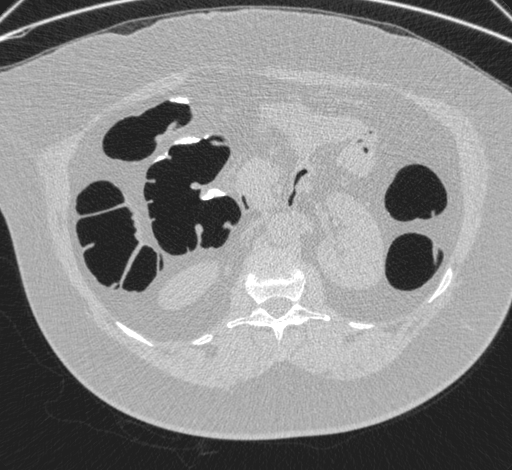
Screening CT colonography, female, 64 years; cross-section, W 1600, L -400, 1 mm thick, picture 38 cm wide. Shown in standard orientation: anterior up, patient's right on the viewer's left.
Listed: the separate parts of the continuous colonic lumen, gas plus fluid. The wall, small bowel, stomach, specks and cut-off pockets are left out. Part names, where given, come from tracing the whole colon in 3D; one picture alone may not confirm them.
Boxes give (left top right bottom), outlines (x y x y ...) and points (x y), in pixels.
Patient prone (face down): fluid settles along the front wall.
Height: about 11 cm above the iliac crests. Colon lumen: 7 pieces.
1. Hepatic flexure running into the cecum-ascending junction, on the patient's right: (77 181 122 213); 2.0 cm wide; no fluid.
2. Hepatic flexure, on the patient's right: (77 208 137 285); 3.0 cm wide; gas-filled, no fluid.
3. Transverse colon, on the patient's right: outline (171 98 187 100 189 119 185 124 181 124 175 118 162 132 157 133 153 137 153 150 149 154 129 160 112 157 105 152 105 136 118 122 139 117); 3.0 cm wide; fluid fills about 5%, tagged (860 HU), up to 6 mm deep, fluid at (169 98 188 105).
4. Hepatic flexure, on the patient's right: (123 247 155 290); 1.8 cm wide; gas-filled, no fluid.
5. Transverse colon, on the patient's right: outline (187 137 219 137 208 142 228 148 212 179 188 186 199 190 201 201 211 189 225 193 240 214 233 223 223 222 228 232 216 247 202 246 204 228 195 223 194 247 177 254 155 236 156 218 148 206 154 200 146 199 144 189 156 182 147 178 148 170 171 160 175 141); 3.5 cm wide; fluid fills about 5%, tagged (970 HU), up to 10 mm deep, fluid at (174 137 199 145) and (202 189 225 201).
6. Transverse colon, on the patient's left: (385 165 446 220); 3.5 cm wide; gas only.
7. Descending colon, on the patient's left: (386 234 435 289); 3.4 cm wide; filled with gas.